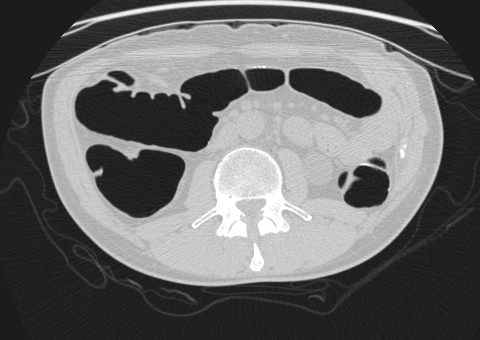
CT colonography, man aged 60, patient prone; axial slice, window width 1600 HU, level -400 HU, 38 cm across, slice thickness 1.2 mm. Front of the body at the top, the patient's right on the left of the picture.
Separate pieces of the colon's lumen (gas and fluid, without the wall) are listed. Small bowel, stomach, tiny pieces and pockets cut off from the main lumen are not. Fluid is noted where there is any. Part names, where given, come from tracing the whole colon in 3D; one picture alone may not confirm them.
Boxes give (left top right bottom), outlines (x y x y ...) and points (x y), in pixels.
Level: about 6 cm above the top of the iliac crests. 6 separate pieces of colon lumen.
| Part | Side | Place | Width |
| --- | --- | --- | --- |
| transverse colon | on the patient's right | outline (231 69 244 78 247 90 211 112 217 121 206 144 197 150 147 144 98 132 87 127 76 114 78 94 101 81 115 84 111 88 115 93 130 91 131 98 141 92 152 100 161 93 175 95 185 109 183 97 191 99 189 93 181 91 186 81) | 3.7 cm |
| ascending colon | on the patient's right | (86 145 184 216) | 4.4 cm |
| transverse colon | on the patient's right | (109 71 133 84) | 0.7 cm |
| transverse colon | near the midline | (246 69 283 90) | 1.7 cm |
| transverse colon | on the patient's left | outline (296 69 320 69 344 76 379 96 379 107 375 112 362 116 342 111 295 89 290 84 290 72) | 2.5 cm |
| descending colon | on the patient's left | (345 166 388 206) | 2.4 cm |